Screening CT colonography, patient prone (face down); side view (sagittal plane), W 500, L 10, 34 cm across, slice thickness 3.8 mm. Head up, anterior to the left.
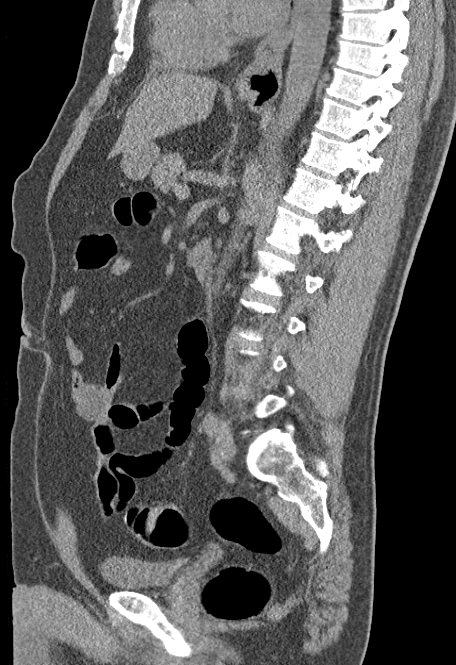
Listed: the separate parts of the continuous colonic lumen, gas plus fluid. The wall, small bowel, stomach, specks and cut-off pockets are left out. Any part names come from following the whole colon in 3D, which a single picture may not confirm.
In pixels: boxes by their left, top, right and bottom edges, outlines as x,y pairs in turn, points as (x, y).
The plane lies 1 cm left of the midline. The open lumen of the colon shows in 5 places.
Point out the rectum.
(l=204, t=570, r=267, b=617), 3.4 cm wide, no fluid.
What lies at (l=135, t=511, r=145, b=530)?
Sigmoid colon, 0.4 cm wide, gas-filled, no fluid.
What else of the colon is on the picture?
Transverse colon, (l=77, t=235, r=114, b=267), 2.1 cm wide, gas only.
Sigmoid colon, (l=152, t=511, r=185, b=546), 2.1 cm wide, no fluid.
Upper rectum or lowest sigmoid colon, outline (236,499,252,505,277,537,278,546,274,550,261,551,250,548,223,535,216,527,212,515,216,506), 2.9 cm wide, gas-filled, no fluid.